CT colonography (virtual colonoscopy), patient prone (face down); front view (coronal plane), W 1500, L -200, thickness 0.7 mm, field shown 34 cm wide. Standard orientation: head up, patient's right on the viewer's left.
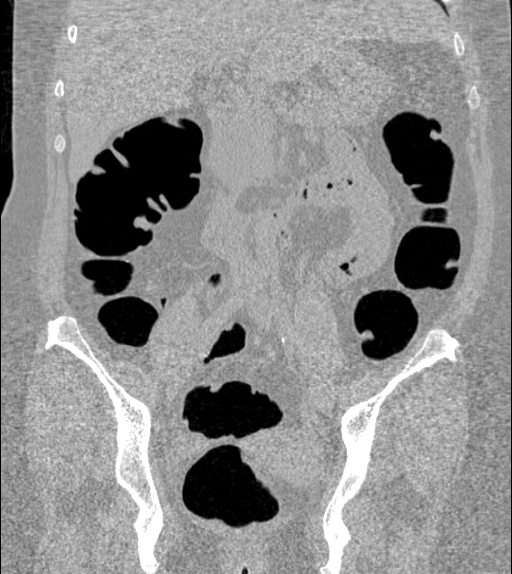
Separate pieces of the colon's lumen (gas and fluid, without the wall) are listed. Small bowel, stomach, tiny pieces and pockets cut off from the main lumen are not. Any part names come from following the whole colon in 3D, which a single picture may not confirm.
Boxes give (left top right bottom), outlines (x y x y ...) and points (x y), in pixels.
9 separate pieces of colon lumen.
Right colic (hepatic) flexure running into the ascending colon, on the patient's right, at outline (154 118 180 129 185 127 183 119 187 119 200 129 200 170 188 174 189 178 198 179 197 192 177 209 159 193 158 200 165 210 147 196 147 206 160 217 153 222 143 213 135 216 132 224 144 232 149 230 148 242 120 255 97 254 81 243 76 233 75 210 81 211 76 198 78 183 88 172 106 172 95 164 95 158 104 150 129 168 129 161 115 148 114 141): 4.2 cm wide, gas-filled, no fluid. Ascending colon near the cecum, on the patient's right, at (82 260 131 294): 2.1 cm wide, gas-filled, no fluid. Cecum, on the patient's right, at (99 297 157 345): 3.0 cm wide, gas-filled, no fluid. Sigmoid colon, near the midline, at (183 381 281 437): 3.1 cm wide, gas-filled, no fluid. Rectum, near the midline, at (183 445 277 525): 4.2 cm wide, filled with gas. Descending colon, on the patient's left, at (355 290 417 359): 3.1 cm wide, filled with gas. Splenic flexure running into the transverse colon, on the patient's left, at (383 113 452 203): 3.0 cm wide, gas only. Transverse colon, on the patient's left, at (395 227 459 288): 3.1 cm wide, gas only. Transverse colon, on the patient's left, at (424 208 444 221): 0.8 cm wide, gas only.